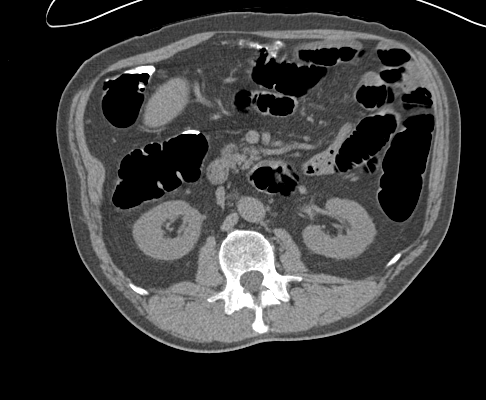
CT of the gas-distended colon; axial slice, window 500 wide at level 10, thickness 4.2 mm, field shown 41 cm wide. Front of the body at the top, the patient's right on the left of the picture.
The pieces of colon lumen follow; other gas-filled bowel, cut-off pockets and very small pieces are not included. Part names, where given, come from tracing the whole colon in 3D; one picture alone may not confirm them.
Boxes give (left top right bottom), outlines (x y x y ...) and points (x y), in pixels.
Position: prone (face down), as the fluid layers on the anterior side.
The slice lies about 8 cm above the top of the iliac crests. Colon lumen: 4 pieces.
Transverse colon, on the patient's right, at outline (143 66 149 66 150 73 145 81 139 78 136 82 135 92 142 97 136 115 129 124 125 126 116 125 104 112 103 101 110 90 110 86 104 87 108 82 113 82 124 75 126 71): 2.9 cm wide, about 10% fluid, tagged (1070 HU), up to 8 mm deep, fluid at (125 66 150 75). Hepatic flexure, on the patient's right, at outline (186 134 200 134 206 142 196 169 196 179 188 180 176 168 174 175 180 183 175 187 168 190 157 178 155 186 162 192 160 195 140 199 127 207 114 202 117 188 126 179 120 176 119 171 127 156 131 157 138 150 141 156 148 157 151 154 145 148 153 144 159 145 159 151 163 152 164 143): 2.9 cm wide, gas, with bright residue at its wall. Transverse colon, on the patient's left, at outline (265 55 262 67 265 67 272 59 276 65 284 64 285 66 295 66 297 69 306 68 308 70 313 66 322 68 322 71 315 81 305 86 301 92 286 93 277 89 278 83 276 81 269 87 255 79 255 69): 2.2 cm wide, no fluid. Descending colon, on the patient's left, at outline (422 116 432 118 432 128 428 131 430 137 424 167 417 174 420 187 410 213 396 220 386 212 379 198 384 189 381 179 386 172 383 163 393 140 408 129 407 122): 3.2 cm wide, gas only.
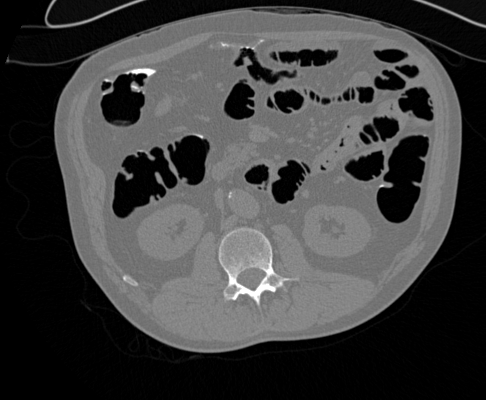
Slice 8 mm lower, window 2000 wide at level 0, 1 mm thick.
5 separate pieces of colon lumen.
Transverse colon, on the patient's right, at outline (142 68 148 69 148 74 142 79 142 85 134 79 129 83 131 92 140 92 143 95 143 104 139 107 138 118 132 123 125 119 108 121 101 105 103 97 113 92 114 82 119 76 124 75 126 71): 2.6 cm wide, about 10% fluid, tagged bright, near 1160 HU, up to 7 mm deep, fluid at (126 68 148 75). Hepatic flexure running into the ascending colon, on the patient's right, at outline (154 148 162 151 167 167 176 179 175 184 168 187 156 170 153 175 156 182 163 187 164 194 161 196 157 193 155 195 157 199 150 194 148 202 134 206 125 216 117 215 113 208 116 178 119 173 126 181 134 176 122 165 123 162 128 156 137 158 138 152 144 153 150 161 154 161 156 157 151 153): 2.3 cm wide, gas only. Hepatic flexure, on the patient's right, at (168 136 208 184): 2.6 cm wide, gas only. Transverse colon, near the midline, at outline (244 46 247 46 248 48 253 52 253 57 254 59 262 68 265 70 266 69 269 70 270 71 269 73 272 77 274 75 277 75 280 72 283 72 284 71 287 72 287 74 289 76 293 74 293 75 289 76 279 73 277 79 273 82 266 81 266 80 261 76 256 79 250 73 248 69 248 66 251 66 253 64 253 62 247 54 241 57 241 60 242 61 241 64 236 65 235 63 240 57 240 55 242 52 244 53 246 51 243 49): 1.0 cm wide, filled with gas. Descending colon, on the patient's left, at outline (412 136 427 138 426 152 423 156 418 156 424 163 420 181 411 181 419 188 419 192 408 216 398 222 391 221 382 213 377 195 380 188 391 188 394 185 384 179 390 169 389 159 400 142): 2.8 cm wide, gas-filled, no fluid.
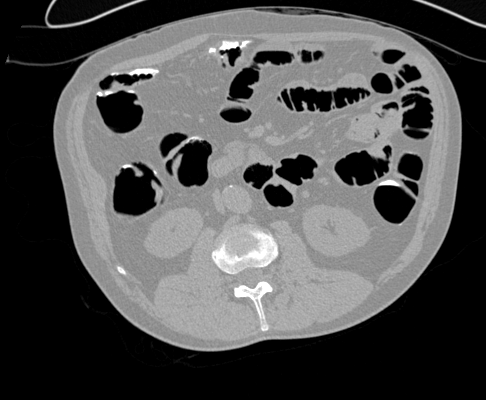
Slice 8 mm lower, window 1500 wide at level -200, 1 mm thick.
The open lumen of the colon shows in 9 places.
Transverse colon, on the patient's right, at (97 91 142 132): 2.8 cm wide, fluid fills about 5%, contrast-tagged, about 660 HU, up to 5 mm deep, fluid at (97 92 111 97). Transverse colon, on the patient's right, at outline (136 69 152 69 153 72 150 77 140 77 130 84 125 84 123 81 120 82 114 78 110 82 108 87 102 88 100 86 100 82 108 76 115 77 119 75 127 75 128 72): 0.9 cm wide, fluid fills about 30%, contrast-tagged, about 980 HU, up to 7 mm deep, fluid at (128 69 153 76). Ascending colon near the hepatic flexure, on the patient's right, at (114 163 159 214): 3.1 cm wide, gas-filled; some tagged residue lies along the wall. Transverse colon, on the patient's right, at outline (175 133 182 134 186 137 172 147 165 155 163 155 161 150 162 141 168 135): 1.1 cm wide, no fluid. Transverse colon near the hepatic flexure, on the patient's right, at (178 141 211 185): 2.3 cm wide, gas, with bright residue at its wall. Transverse colon, near the midline, at outline (225 42 242 43 242 46 238 48 239 55 234 59 233 65 229 61 228 53 226 51 221 53 220 51 220 46): 1.1 cm wide, about 50% fluid, contrast-tagged, about 870 HU, up to 8 mm deep, fluid at (219 42 242 51). Descending colon, on the patient's left, at (374 180 414 222): 2.7 cm wide, 5% of it is fluid, contrast-tagged, about 1080 HU, up to 6 mm deep, fluid at (380 180 398 186). Descending colon, on the patient's left, at (398 154 421 179): 1.8 cm wide, gas-filled, no fluid. Descending colon, on the patient's left, at (403 180 417 194): 0.6 cm wide, no fluid.